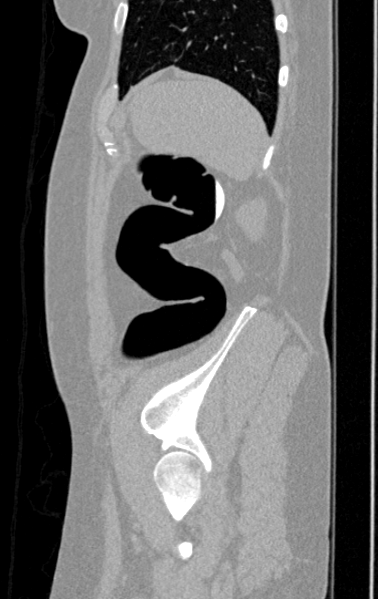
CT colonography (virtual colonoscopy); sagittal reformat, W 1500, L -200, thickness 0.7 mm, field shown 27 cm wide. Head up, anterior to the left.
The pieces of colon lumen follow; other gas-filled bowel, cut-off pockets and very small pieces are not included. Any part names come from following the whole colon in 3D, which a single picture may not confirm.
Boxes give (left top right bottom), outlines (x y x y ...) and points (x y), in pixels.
Position: supine (face up), as the fluid layers on the posterior side.
The plane lies 10 cm left of the midline. One piece of colon lumen.
Descending colon near the sigmoid colon at outline (150 155 192 158 204 168 202 176 218 180 224 201 216 222 169 243 163 241 158 247 167 250 180 264 215 278 224 291 225 309 216 325 198 339 135 357 123 351 123 343 136 317 165 306 205 299 202 295 166 300 155 297 118 264 116 250 121 230 137 209 154 205 194 214 192 209 173 204 175 194 162 201 145 187 140 164): 3.1 cm wide, under 5% fluid, tagged (870 HU), up to 8 mm deep, fluid at (214 180 224 220).